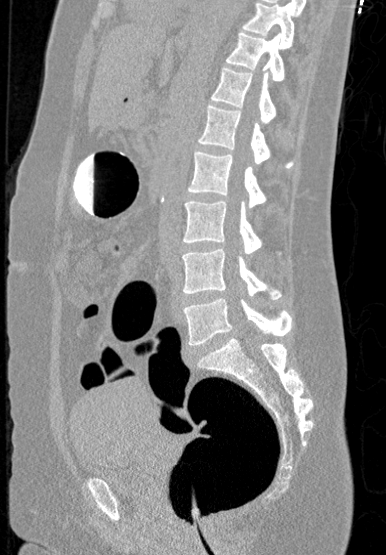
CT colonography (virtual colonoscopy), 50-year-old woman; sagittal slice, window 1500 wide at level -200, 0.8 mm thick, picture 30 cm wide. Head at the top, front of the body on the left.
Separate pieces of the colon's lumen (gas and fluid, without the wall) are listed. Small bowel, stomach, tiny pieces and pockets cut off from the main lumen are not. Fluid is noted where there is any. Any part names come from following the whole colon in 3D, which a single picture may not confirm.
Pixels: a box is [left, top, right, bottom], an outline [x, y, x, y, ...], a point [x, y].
Patient prone (lying on the front): fluid settles along the anterior wall.
The plane lies in the midline. The open lumen of the colon shows in 3 places.
1. Transverse colon: [73, 152, 138, 217]; 4.9 cm wide; about 30% fluid, tagged (710 HU), up to 19 mm deep, fluid at [73, 155, 96, 215].
2. Sigmoid colon: [112, 282, 155, 340]; 3.1 cm wide.
3. Rectum near the sigmoid colon: [170, 378, 279, 522]; 5.8 cm wide; gas, with bright residue at its wall.